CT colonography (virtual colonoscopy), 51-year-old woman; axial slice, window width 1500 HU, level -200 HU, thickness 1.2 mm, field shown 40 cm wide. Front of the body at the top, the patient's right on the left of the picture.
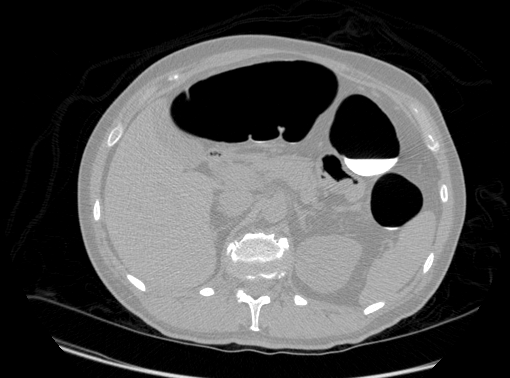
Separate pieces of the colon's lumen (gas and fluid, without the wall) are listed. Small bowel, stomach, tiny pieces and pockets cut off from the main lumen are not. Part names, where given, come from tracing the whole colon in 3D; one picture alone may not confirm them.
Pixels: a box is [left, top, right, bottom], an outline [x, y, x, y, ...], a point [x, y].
Patient supine (lying on the back): fluid settles along the back wall.
The slice lies about 13 cm above the iliac crests. Colon lumen: 3 pieces.
1. Loop of colon, across the midline: [171, 61, 337, 141]; 5.3 cm wide; gas only.
2. Loop of colon, on the patient's left: [330, 95, 398, 175]; 4.4 cm wide; about 20% fluid, contrast-tagged, about 1320 HU, up to 16 mm deep, fluid at [345, 156, 396, 175].
3. Loop of colon, on the patient's left: [371, 174, 422, 226]; 3.6 cm wide; gas-filled; some tagged residue lies along the wall.
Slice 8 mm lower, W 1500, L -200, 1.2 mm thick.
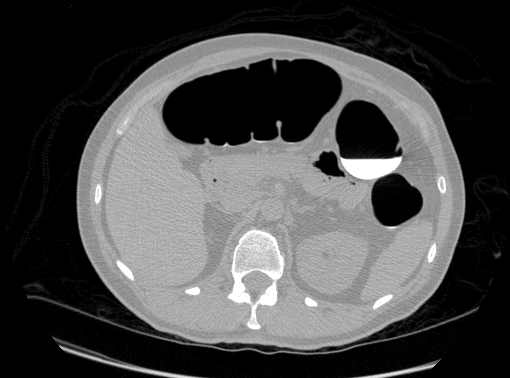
3 separate pieces of colon lumen.
1. Loop of colon, across the midline: [163, 59, 341, 144]; 5.4 cm wide; no fluid.
2. Loop of colon, on the patient's left: [336, 101, 401, 178]; 4.4 cm wide; fluid fills about 25%, tagged bright, near 1590 HU, up to 19 mm deep, fluid at [342, 155, 400, 178].
3. Loop of colon, on the patient's left: [372, 174, 421, 225]; 3.4 cm wide; gas-filled, no fluid.
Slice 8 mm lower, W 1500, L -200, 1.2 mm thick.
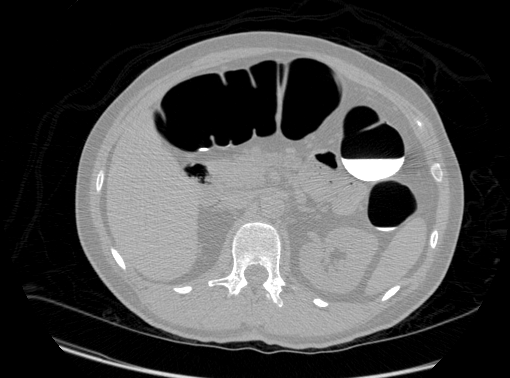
Colon lumen: 4 pieces.
1. Loop of colon, on the patient's right: [155, 61, 276, 150]; 4.7 cm wide; gas-filled; some tagged residue lies along the wall.
2. Loop of colon, on the patient's left: [281, 59, 339, 139]; 4.0 cm wide; no fluid.
3. Loop of colon, on the patient's left: [341, 107, 403, 180]; 3.9 cm wide; fluid fills about 35%, tagged (1660 HU), up to 20 mm deep, fluid at [343, 156, 402, 180].
4. Loop of colon, on the patient's left: [368, 182, 414, 226]; 3.2 cm wide; gas, with bright residue at its wall.